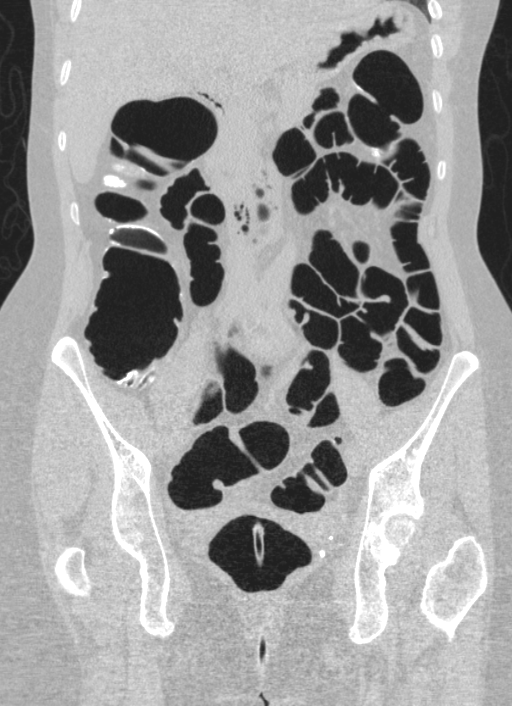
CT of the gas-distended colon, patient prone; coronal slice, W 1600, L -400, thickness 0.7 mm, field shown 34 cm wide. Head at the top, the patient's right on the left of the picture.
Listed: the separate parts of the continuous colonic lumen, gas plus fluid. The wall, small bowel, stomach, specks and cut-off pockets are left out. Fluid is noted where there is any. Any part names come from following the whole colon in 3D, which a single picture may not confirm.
Pixels: a box is [left, top, right, bottom], an outline [x, y, x, y, ...], a point [x, y].
Colon lumen: 14 pieces.
1. Cecum near the ascending colon, on the patient's right: [85, 248, 181, 378]; 5.1 cm wide; gas, with bright residue at its wall.
2. Ascending colon, on the patient's right: [96, 193, 145, 221]; 1.6 cm wide.
3. Ascending colon near the right colic (hepatic) flexure, on the patient's right: [103, 176, 125, 187]; 0.6 cm wide; filled with fluid, tagged bright, near 1030 HU.
4. Ascending colon, on the patient's right: outline [122, 228, 127, 228, 121, 229, 124, 232, 129, 230, 129, 232, 132, 234, 134, 234, 134, 230, 137, 229, 146, 230, 148, 233, 154, 235, 159, 240, 159, 242, 163, 246, 163, 249, 154, 250, 141, 248, 134, 244, 112, 243, 111, 230]; 1.1 cm wide; gas, with bright residue at its wall.
5. Right colic (hepatic) flexure, on the patient's right: [112, 98, 216, 160]; 4.0 cm wide.
6. Transverse colon near the right colic (hepatic) flexure, on the patient's right: [112, 139, 122, 155]; 0.6 cm wide.
7. Transverse colon near the right colic (hepatic) flexure, on the patient's right: [128, 152, 165, 175]; 0.4 cm wide.
8. Sigmoid colon, on the patient's right: outline [217, 427, 227, 429, 227, 438, 248, 458, 256, 472, 231, 484, 225, 484, 217, 477, 212, 479, 212, 488, 221, 494, 219, 501, 184, 509, 175, 503, 169, 492, 172, 472, 193, 449, 196, 440]; 2.9 cm wide.
9. Rectum, across the midline: outline [247, 516, 277, 524, 300, 539, 308, 549, 307, 564, 286, 573, 275, 588, 245, 590, 209, 555, 211, 541, 217, 534, 231, 521] (less an island that is not lumen, at outline [256, 518, 258, 518, 263, 524, 266, 533, 264, 535, 265, 554, 263, 565, 261, 567, 258, 567, 255, 564, 252, 546, 252, 535, 250, 529]); 2.7 cm wide.
10. Sigmoid colon, near the midline: [239, 422, 288, 468]; 2.6 cm wide.
11. Sigmoid colon, near the midline: outline [298, 474, 304, 480, 305, 486, 312, 493, 323, 497, 323, 503, 318, 509, 298, 512, 293, 509, 288, 509, 287, 507, 279, 506, 272, 500, 273, 490, 277, 487, 284, 490, 287, 487, 284, 480, 287, 478, 296, 478]; 1.8 cm wide.
12. Sigmoid colon, on the patient's left: outline [324, 441, 327, 441, 332, 448, 337, 451, 339, 455, 338, 457, 344, 467, 346, 475, 343, 481, 337, 486, 333, 484, 330, 479, 314, 464, 315, 461, 312, 456, 312, 452]; 1.6 cm wide.
13. Left colic (splenic) flexure, on the patient's left: [348, 51, 422, 145]; 2.9 cm wide.
14. Junction of the sigmoid and descending colon, on the patient's left: outline [395, 358, 403, 360, 410, 375, 414, 379, 422, 380, 424, 384, 420, 392, 413, 397, 391, 405, 384, 403, 381, 398, 379, 383, 383, 374, 390, 370, 385, 365, 386, 362]; 2.2 cm wide.